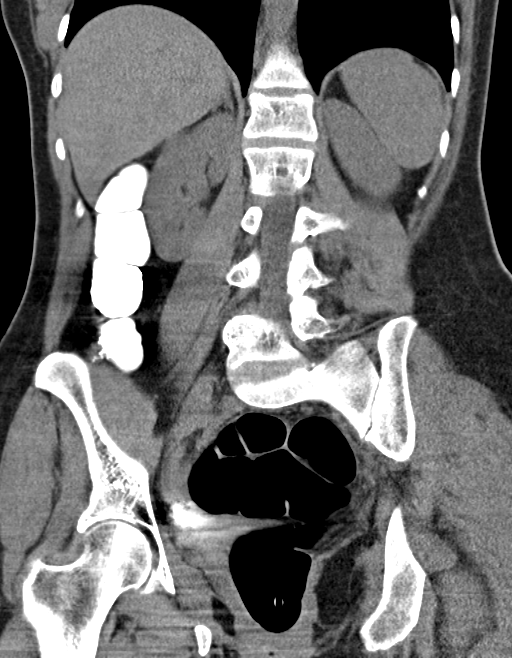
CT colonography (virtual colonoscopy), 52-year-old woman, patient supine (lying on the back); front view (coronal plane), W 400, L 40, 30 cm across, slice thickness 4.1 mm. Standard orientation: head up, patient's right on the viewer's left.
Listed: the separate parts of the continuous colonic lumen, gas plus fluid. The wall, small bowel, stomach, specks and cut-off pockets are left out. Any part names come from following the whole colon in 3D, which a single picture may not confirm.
Pixels: a box is [left, top, right, bottom], an outline [x, y, x, y, ...], a point [x, y].
Colon lumen: 7 pieces.
Colonic loop, on the patient's right, at [91, 317, 141, 370]: 2.3 cm wide, filled with fluid, contrast-tagged, about 1160 HU. Colonic loop, on the patient's right, at [92, 167, 148, 313]: 3.1 cm wide, fluid-filled, almost no gas, contrast-tagged, about 1000 HU. Colonic loop, across the midline, at [192, 450, 345, 518]: 3.0 cm wide, no fluid. Colonic loop, near the midline, at [219, 427, 242, 452]: 1.0 cm wide, filled with gas. Rectum, near the midline, at [232, 532, 309, 630]: 3.9 cm wide, gas only. Colonic loop, near the midline, at [238, 415, 284, 451]: 1.9 cm wide, gas-filled, no fluid. Colonic loop at outline [311, 419, 325, 420, 343, 438, 353, 460, 353, 474, 349, 480, 335, 480, 329, 477, 318, 470, 304, 452, 294, 451, 290, 447, 292, 431, 299, 423]: 2.2 cm wide, gas only.